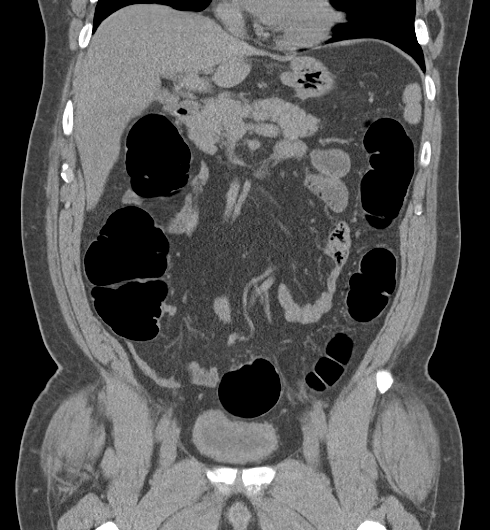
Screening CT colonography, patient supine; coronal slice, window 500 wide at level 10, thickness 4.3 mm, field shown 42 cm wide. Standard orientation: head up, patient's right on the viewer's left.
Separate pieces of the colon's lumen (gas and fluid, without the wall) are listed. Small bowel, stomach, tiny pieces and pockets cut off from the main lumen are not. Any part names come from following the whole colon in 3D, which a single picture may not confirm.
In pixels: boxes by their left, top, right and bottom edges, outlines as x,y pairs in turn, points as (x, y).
Colon lumen: 10 pieces.
1. Ascending colon near the cecum, on the patient's right: (l=85, t=208, r=166, b=284); 4.2 cm wide; gas-filled, no fluid.
2. Cecum, on the patient's right: (l=93, t=282, r=165, b=339); 4.0 cm wide; filled with gas.
3. Right colic (hepatic) flexure running into the ascending colon, on the patient's right: (l=126, t=115, r=189, b=195); 4.5 cm wide; filled with gas.
4. Upper rectum or lowest sigmoid colon, near the midline: (l=219, t=360, r=279, b=416); 4.0 cm wide; gas only.
5. Sigmoid colon near the descending colon, on the patient's left: (l=310, t=374, r=322, b=387); 0.4 cm wide; gas only.
6. Sigmoid colon near the descending colon, on the patient's left: outline (325,358,341,367,340,373,330,383,324,379,316,370,319,362); 1.5 cm wide; gas only.
7. Junction of the sigmoid and descending colon, on the patient's left: (l=328, t=336, r=349, b=360); 1.6 cm wide; gas-filled, no fluid.
8. Descending colon near the sigmoid colon, on the patient's left: (l=348, t=249, r=394, b=320); 2.7 cm wide; gas only.
9. Descending colon, on the patient's left: (l=362, t=120, r=412, b=217); 3.5 cm wide; gas-filled, no fluid.
10. Descending colon, on the patient's left: (l=369, t=217, r=388, b=226); 0.5 cm wide; no fluid.